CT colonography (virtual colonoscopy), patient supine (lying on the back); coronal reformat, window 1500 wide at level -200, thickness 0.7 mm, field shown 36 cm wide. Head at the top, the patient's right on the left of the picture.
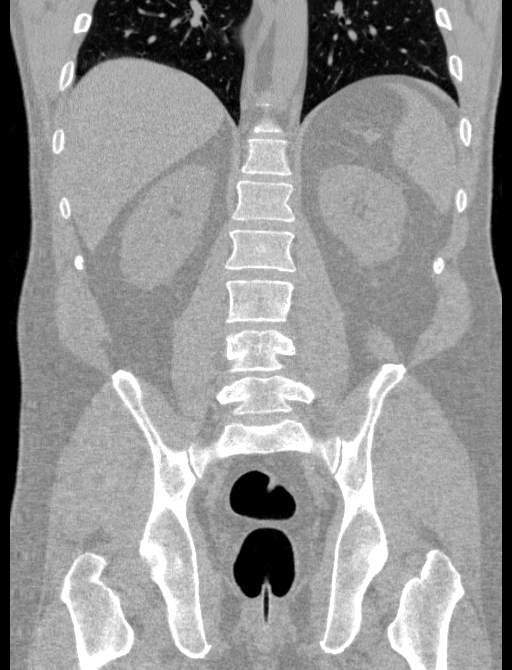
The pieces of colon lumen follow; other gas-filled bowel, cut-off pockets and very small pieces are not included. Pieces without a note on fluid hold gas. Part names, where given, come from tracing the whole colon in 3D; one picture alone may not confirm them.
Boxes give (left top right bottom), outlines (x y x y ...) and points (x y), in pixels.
2 separate pieces of colon lumen.
1. Rectum, near the midline: (230 471 294 519); 2.6 cm wide.
2. Rectum, near the midline: (234 529 293 596); 3.2 cm wide.